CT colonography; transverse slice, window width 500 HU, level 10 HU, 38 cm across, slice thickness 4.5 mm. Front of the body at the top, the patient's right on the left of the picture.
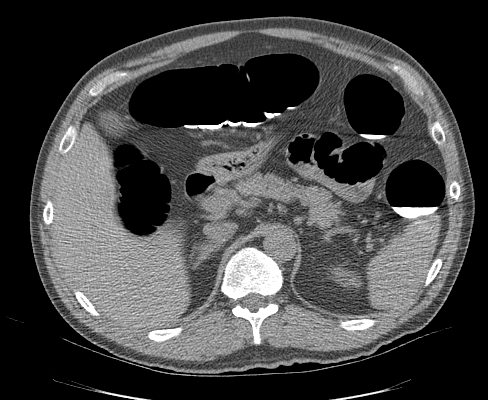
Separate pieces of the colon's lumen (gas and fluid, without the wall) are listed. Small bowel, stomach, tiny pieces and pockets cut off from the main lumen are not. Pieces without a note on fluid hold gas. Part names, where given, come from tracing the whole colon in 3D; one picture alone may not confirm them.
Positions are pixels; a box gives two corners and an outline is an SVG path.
Position: supine (face up), as the fluid layers on the back side.
The slice lies about 16 cm above the top of the iliac crests. The open lumen of the colon shows in 5 places.
1. Transverse colon near the hepatic flexure, on the patient's right: x1=118 y1=155 x2=138 y2=164; 0.6 cm wide.
2. Transverse colon running into the hepatic flexure, on the patient's right: x1=119 y1=161 x2=169 y2=230; 3.1 cm wide.
3. Transverse colon, across the midline: x1=131 y1=55 x2=317 y2=128; 4.8 cm wide; 5% of it is fluid, tagged bright, near 790 HU, fluid at x1=183 y1=117 x2=257 y2=128.
4. Transverse colon, on the patient's left: x1=345 y1=76 x2=403 y2=133; 4.0 cm wide; gas, with bright residue at its wall.
5. Descending colon near the left colic (splenic) flexure, on the patient's left: x1=387 y1=161 x2=443 y2=217; 3.9 cm wide; about 15% fluid, contrast-tagged, about 1130 HU, up to 10 mm deep, fluid at x1=393 y1=205 x2=437 y2=217.